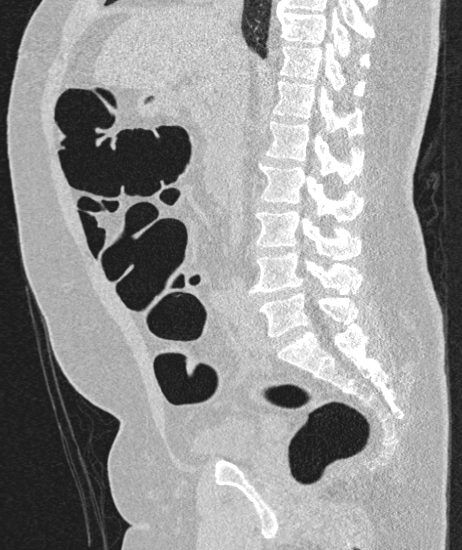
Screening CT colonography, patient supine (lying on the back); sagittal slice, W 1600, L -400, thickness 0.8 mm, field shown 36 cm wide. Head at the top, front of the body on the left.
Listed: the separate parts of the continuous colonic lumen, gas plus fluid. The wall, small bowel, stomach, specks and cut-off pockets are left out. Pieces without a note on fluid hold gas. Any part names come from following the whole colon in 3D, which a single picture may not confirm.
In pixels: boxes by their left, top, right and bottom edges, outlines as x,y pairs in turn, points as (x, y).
The plane lies 1 cm right of the midline. The open lumen of the colon shows in 7 places.
1. Transverse colon near the right colic (hepatic) flexure: outline (68,89,91,91,114,117,110,126,93,128,95,133,103,134,94,139,97,147,110,138,108,144,115,151,117,134,126,129,149,130,158,139,156,129,161,126,182,128,190,145,183,170,168,183,160,179,159,188,151,195,127,194,123,184,116,196,72,186,58,153,66,149,61,142,67,135,55,120,58,99); 4.2 cm wide.
2. Transverse colon: (l=96, t=88, r=115, b=106); 0.6 cm wide.
3. Cecum: outline (138,203,151,204,157,215,130,236,133,240,157,221,169,218,184,225,186,243,181,262,166,278,163,288,137,310,128,307,116,289,135,265,130,263,117,279,110,280,102,256,122,238,126,213); 3.6 cm wide.
4. Sigmoid colon: (l=147, t=292, r=205, b=340); 3.7 cm wide.
5. Sigmoid colon: (l=154, t=353, r=216, b=404); 2.4 cm wide.
6. Upper rectum or lowest sigmoid colon: (l=266, t=385, r=307, b=407); 1.7 cm wide.
7. Rectum: outline (331,403,353,409,365,419,368,426,365,444,354,454,329,462,317,479,302,482,291,470,291,441,306,425,311,413); 4.2 cm wide.